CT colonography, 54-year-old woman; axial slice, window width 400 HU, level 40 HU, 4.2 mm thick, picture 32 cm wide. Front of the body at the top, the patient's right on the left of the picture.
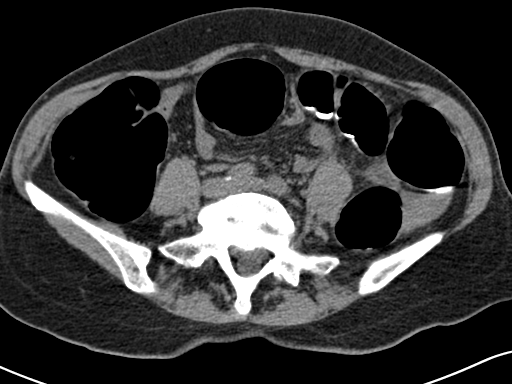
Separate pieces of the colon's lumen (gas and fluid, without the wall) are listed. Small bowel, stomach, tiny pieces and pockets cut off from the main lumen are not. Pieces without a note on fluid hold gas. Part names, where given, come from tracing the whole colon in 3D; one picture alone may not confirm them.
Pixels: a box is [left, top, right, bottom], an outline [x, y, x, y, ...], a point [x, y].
The fluid lies against the back wall of the bowel, so the patient is supine (face up).
Height: about 2 cm below the top of the iliac crests. Colon lumen: 8 pieces.
Loop of colon, on the patient's right, at outline [114, 85, 134, 104, 132, 112, 140, 115, 128, 122, 129, 127, 135, 129, 157, 115, 166, 132, 162, 156, 154, 166, 149, 199, 138, 214, 126, 219, 112, 219, 94, 211, 90, 206, 95, 202, 93, 197, 82, 197, 67, 185, 57, 172, 57, 164, 67, 162, 71, 167, 79, 153, 71, 150, 55, 154, 53, 146, 65, 119, 87, 114, 92, 109, 91, 101]: 4.8 cm wide. Loop of colon, on the patient's right, at outline [132, 78, 138, 78, 148, 81, 153, 86, 156, 92, 156, 100, 154, 103, 150, 105, 143, 103, 131, 83]: 1.1 cm wide. Loop of colon, near the midline, at [197, 60, 283, 132]: 4.0 cm wide. Loop of colon, on the patient's left, at [300, 72, 333, 118]: 1.9 cm wide, fluid fills about 20%, contrast-tagged, about 480 HU, fluid at [305, 103, 333, 118]. Loop of colon, on the patient's left, at [337, 189, 399, 245]: 3.1 cm wide. Loop of colon, on the patient's left, at outline [354, 84, 375, 98, 384, 109, 383, 115, 369, 122, 358, 134, 343, 130, 340, 123, 344, 119, 344, 115, 339, 113, 343, 106, 344, 95, 350, 86]: 2.1 cm wide. Loop of colon, on the patient's left, at outline [385, 121, 385, 139, 381, 148, 374, 152, 365, 150, 358, 141, 358, 137, 374, 129]: 1.3 cm wide. Loop of colon, on the patient's left, at [388, 109, 462, 190]: 3.8 cm wide, a trace of fluid.